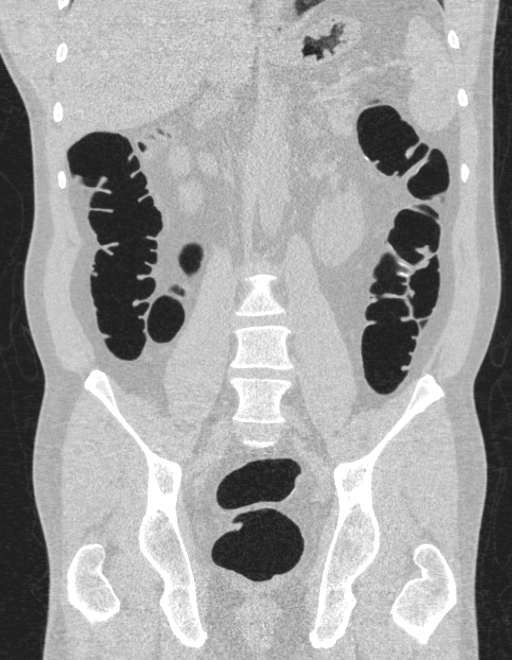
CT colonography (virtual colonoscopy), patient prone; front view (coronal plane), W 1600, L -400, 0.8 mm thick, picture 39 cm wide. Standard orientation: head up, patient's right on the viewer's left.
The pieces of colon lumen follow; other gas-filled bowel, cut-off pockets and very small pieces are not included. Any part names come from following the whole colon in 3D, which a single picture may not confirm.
In pixels: boxes by their left, top, right and bottom edges, outlines as x,y pairs in turn, points as (x, y).
The open lumen of the colon shows in 8 places.
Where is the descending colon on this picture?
On the patient's left, outline (379,106,389,106,395,110,399,119,410,126,417,137,417,141,404,151,403,155,407,160,421,144,427,147,422,157,401,174,398,170,387,174,379,169,377,164,380,160,372,160,359,141,357,128,360,115,366,109), 3.5 cm wide, gas only; descending colon near the sigmoid colon, on the patient's left, (l=362, t=297, r=417, b=393), 3.5 cm wide, no fluid; on the patient's left, outline (385,255,390,256,396,265,394,274,404,278,405,280,400,282,405,286,401,294,386,291,377,294,371,291,373,284,378,280,375,270), 1.5 cm wide, no fluid; on the patient's left, outline (421,207,428,207,437,214,435,217,432,215,431,218,439,229,438,240,433,252,428,244,415,246,413,249,422,257,412,263,401,257,388,239,391,230,395,227,396,216,402,210,410,210,427,216,432,214), 2.7 cm wide, gas only; on the patient's left, outline (433,150,439,151,445,160,448,175,447,186,444,190,430,194,428,197,415,196,408,188,409,180,430,160,429,158), 2.3 cm wide, filled with gas.
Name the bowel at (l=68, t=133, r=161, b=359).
Stretch from the right colic (hepatic) flexure to the upper cecum or lowest ascending colon, 3.3 cm wide, no fluid.
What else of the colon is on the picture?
Rectum, near the midline, (l=212, t=509, r=302, b=580), 4.7 cm wide, gas only.
Rectum near the sigmoid colon, near the midline, (l=217, t=459, r=299, b=508), 3.0 cm wide, no fluid.